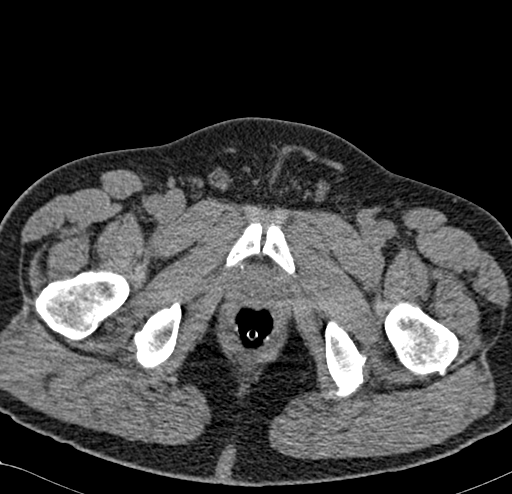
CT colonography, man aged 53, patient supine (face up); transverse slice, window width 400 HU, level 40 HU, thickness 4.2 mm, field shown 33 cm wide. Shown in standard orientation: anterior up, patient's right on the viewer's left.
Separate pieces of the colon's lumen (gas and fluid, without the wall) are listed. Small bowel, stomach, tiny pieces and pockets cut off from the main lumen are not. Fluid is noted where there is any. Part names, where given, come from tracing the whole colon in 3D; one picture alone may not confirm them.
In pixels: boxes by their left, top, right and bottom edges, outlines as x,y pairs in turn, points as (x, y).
The slice lies about 17 cm below the top of the iliac crests. One piece of colon lumen.
1. Rectum, near the midline: outline (243,312,251,313,255,316,263,312,267,314,269,318,270,323,267,331,257,341,260,336,257,328,259,327,258,324,250,323,249,321,248,322,248,325,246,326,247,329,244,333,244,336,248,342,241,334,239,324); 0.8 cm wide.